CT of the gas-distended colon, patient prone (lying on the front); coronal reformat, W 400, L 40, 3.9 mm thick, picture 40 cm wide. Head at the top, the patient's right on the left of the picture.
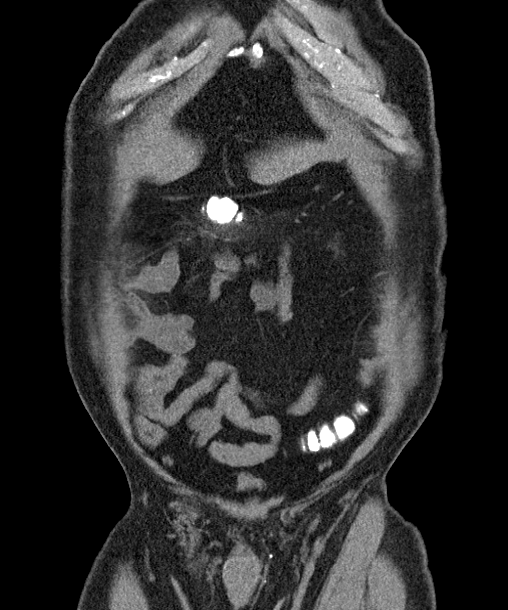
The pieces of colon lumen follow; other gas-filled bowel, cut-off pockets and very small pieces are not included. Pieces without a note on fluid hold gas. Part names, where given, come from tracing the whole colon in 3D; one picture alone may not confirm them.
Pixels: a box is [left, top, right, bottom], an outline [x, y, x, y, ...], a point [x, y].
2 separate pieces of colon lumen.
1. Transverse colon, on the patient's right: [205, 199, 237, 221]; 1.7 cm wide; fluid-filled, almost no gas, tagged bright, near 1070 HU.
2. Sigmoid colon, on the patient's left: outline [339, 419, 347, 419, 353, 424, 353, 428, 349, 433, 344, 436, 336, 435, 334, 440, 330, 444, 321, 444, 316, 449, 309, 447, 307, 444, 307, 437, 309, 434, 312, 433, 318, 435, 325, 428, 334, 433, 335, 422]; 1.3 cm wide; fluid-filled, almost no gas, contrast-tagged, about 710 HU.